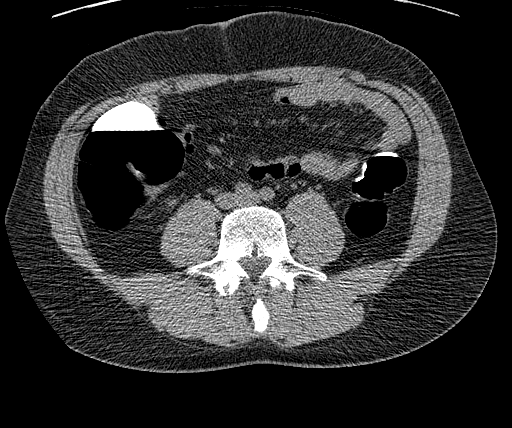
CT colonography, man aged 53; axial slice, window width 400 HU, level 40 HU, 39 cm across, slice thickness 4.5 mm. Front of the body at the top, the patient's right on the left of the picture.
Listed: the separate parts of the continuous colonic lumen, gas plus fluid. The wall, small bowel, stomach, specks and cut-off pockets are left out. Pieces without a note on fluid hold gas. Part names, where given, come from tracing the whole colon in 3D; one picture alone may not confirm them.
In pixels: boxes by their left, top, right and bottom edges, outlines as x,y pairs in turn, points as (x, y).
The fluid lies against the front wall of the bowel, so the patient is prone (lying on the front).
Height: about 1 cm above the iliac crests. Colon lumen: 4 pieces.
1. Colon, on the patient's right: outline (124,104,139,104,148,109,156,126,176,137,182,147,182,160,174,174,152,182,151,173,141,170,128,157,123,158,122,168,138,192,136,201,128,215,94,212,81,189,79,170,81,163,96,170,99,167,82,158,81,151,96,122); 4.1 cm wide; fluid fills about 20%, contrast-tagged, about 1190 HU, up to 22 mm deep, fluid at (l=93, t=104, r=161, b=132).
2. Colon, on the patient's right: (l=97, t=218, r=125, b=227); 0.7 cm wide.
3. Colon, on the patient's left: (l=347, t=208, r=385, b=235); 2.0 cm wide.
4. Colon, on the patient's left: outline (387,152,395,154,395,157,403,164,405,170,403,179,400,183,394,182,390,191,382,190,380,197,361,194,354,188,354,184,365,178,369,163,376,157,376,154); 2.4 cm wide; about 5% fluid, contrast-tagged, about 930 HU, up to 5 mm deep, fluid at (l=381, t=152, r=395, b=157).